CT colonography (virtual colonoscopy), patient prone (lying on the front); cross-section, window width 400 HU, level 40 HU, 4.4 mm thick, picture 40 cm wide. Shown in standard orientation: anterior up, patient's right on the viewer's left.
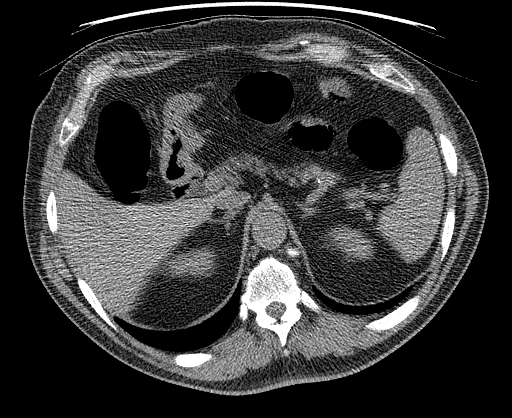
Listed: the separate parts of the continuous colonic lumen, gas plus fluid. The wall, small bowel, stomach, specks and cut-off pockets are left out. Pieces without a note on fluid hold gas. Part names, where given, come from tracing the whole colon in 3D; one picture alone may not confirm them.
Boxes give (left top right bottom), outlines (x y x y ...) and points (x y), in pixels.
The slice lies about 16 cm above the top of the iliac crests. 3 separate pieces of colon lumen.
Right colic (hepatic) flexure, on the patient's right, at (97 103 149 191): 4.0 cm wide. Transverse colon, near the midline, at (236 73 291 122): 3.6 cm wide. Descending colon near the splenic flexure, on the patient's left, at (349 120 399 168): 2.7 cm wide.